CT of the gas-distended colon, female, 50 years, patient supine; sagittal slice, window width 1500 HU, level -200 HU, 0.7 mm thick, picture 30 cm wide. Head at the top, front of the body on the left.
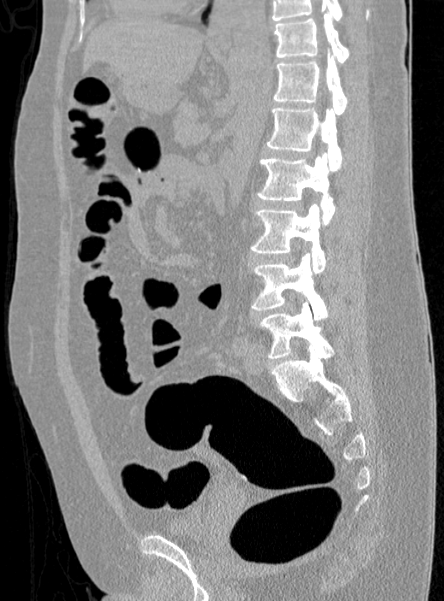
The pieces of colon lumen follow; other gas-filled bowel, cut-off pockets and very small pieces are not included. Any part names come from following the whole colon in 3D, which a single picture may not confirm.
Pixels: a box is [left, top, right, bottom], an outline [x, y, x, y, ...], a point [x, y].
The plane lies 2 cm left of the midline. Colon lumen: 6 pieces.
1. Transverse colon: outline [73, 110, 84, 112, 89, 119, 97, 119, 102, 124, 100, 133, 94, 135, 95, 139, 102, 139, 104, 141, 104, 146, 94, 154, 95, 157, 100, 157, 101, 155, 103, 157, 102, 163, 97, 168, 93, 164, 87, 164, 86, 157, 78, 157, 73, 153, 74, 149, 79, 146, 78, 141, 72, 138, 72, 135, 76, 133, 75, 128, 84, 128, 86, 125, 81, 119, 73, 119, 72, 121, 70, 119, 69, 112]; 1.3 cm wide; gas-filled, no fluid.
2. Transverse colon: [74, 77, 109, 104]; 1.7 cm wide; gas-filled, no fluid.
3. Sigmoid colon: [122, 461, 209, 507]; 2.3 cm wide; gas-filled, no fluid.
4. Descending colon: [125, 128, 159, 170]; 2.2 cm wide; gas only.
5. Sigmoid colon near the rectum: outline [212, 376, 236, 379, 276, 407, 302, 437, 317, 444, 327, 456, 333, 467, 331, 480, 285, 488, 259, 486, 210, 445, 211, 423, 205, 424, 199, 439, 186, 448, 167, 448, 152, 439, 146, 428, 146, 407, 154, 391, 165, 385, 191, 385]; 4.7 cm wide; gas only.
6. Rectum: [230, 488, 340, 563]; 4.2 cm wide; filled with gas.